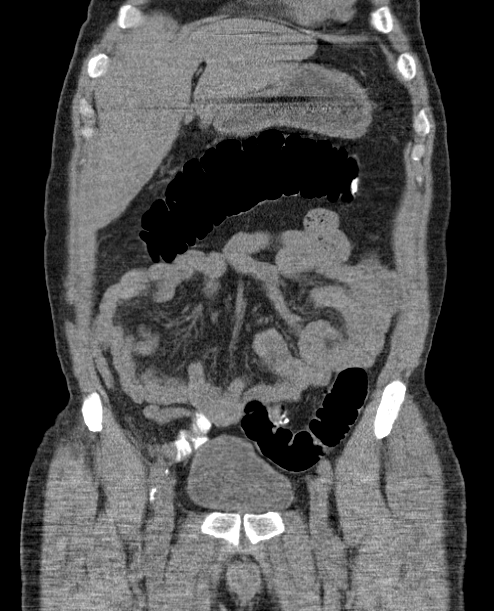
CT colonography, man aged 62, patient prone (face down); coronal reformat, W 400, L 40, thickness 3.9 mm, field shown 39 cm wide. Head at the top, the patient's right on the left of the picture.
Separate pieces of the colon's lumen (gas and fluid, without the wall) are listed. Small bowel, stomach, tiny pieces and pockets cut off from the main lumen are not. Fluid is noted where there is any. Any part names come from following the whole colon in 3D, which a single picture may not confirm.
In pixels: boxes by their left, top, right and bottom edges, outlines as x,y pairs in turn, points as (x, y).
Colon lumen: 3 pieces.
Colon, across the midline, at outline (267,131,282,137,279,154,292,135,301,151,304,140,327,142,336,157,343,151,353,166,347,188,334,199,330,187,311,197,302,194,301,185,295,192,282,190,224,213,217,223,211,219,210,229,202,236,195,232,192,244,183,238,185,248,170,259,152,253,142,236,151,232,143,219,158,202,167,213,172,210,167,201,178,204,167,192,180,174,193,183,185,166,195,161,206,174,202,159,209,150,219,159,218,145,235,141,243,154,245,141,253,137,258,147): 4.4 cm wide, gas-filled; some tagged residue lies along the wall. Colon, near the midline, at outline (261,409,266,414,265,423,271,425,269,426,271,437,275,437,280,429,289,432,290,437,285,442,287,448,293,447,298,434,308,434,316,457,310,465,298,470,284,467,263,451,257,439,247,434,242,423,244,419,251,419): 1.9 cm wide. Colon, on the patient's left, at outline (351,369,362,370,364,374,364,396,359,406,354,408,356,413,352,422,345,425,346,430,335,442,328,443,318,436,310,425,313,421,320,424,324,422,318,415,318,411,325,408,326,398,333,394,339,376): 2.4 cm wide.